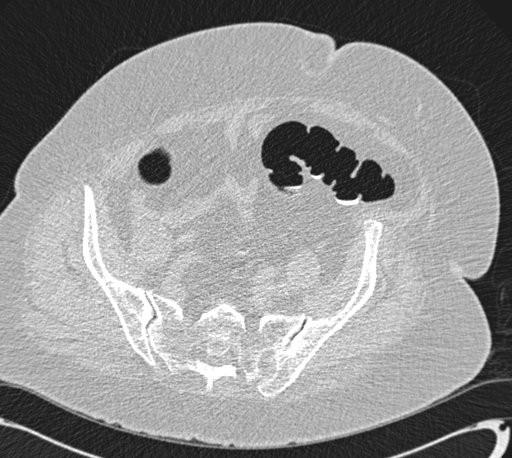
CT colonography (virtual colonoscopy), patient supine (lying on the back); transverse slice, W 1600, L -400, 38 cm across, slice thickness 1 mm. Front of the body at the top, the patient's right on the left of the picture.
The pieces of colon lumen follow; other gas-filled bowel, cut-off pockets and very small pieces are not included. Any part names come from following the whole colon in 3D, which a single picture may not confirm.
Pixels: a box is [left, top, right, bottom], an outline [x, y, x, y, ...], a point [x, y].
Level: about 6 cm below the top of the iliac crests. The open lumen of the colon shows in 2 places.
1. Colon, on the patient's right: [139, 152, 170, 182]; 2.0 cm wide; gas only.
2. Colon, on the patient's left: outline [289, 122, 302, 124, 307, 134, 315, 126, 322, 128, 338, 142, 336, 152, 343, 147, 351, 150, 357, 160, 349, 174, 351, 179, 357, 176, 363, 162, 375, 162, 381, 170, 380, 177, 391, 178, 392, 193, 363, 200, 359, 192, 356, 203, 340, 203, 337, 191, 333, 190, 337, 180, 324, 182, 323, 171, 311, 173, 312, 166, 293, 153, 287, 157, 300, 167, 297, 174, 301, 182, 275, 184, 270, 179, 273, 169, 262, 160, 262, 147, 272, 130]; 2.6 cm wide; under 5% fluid, contrast-tagged, about 820 HU, up to 5 mm deep, fluid at [337, 198, 358, 204].